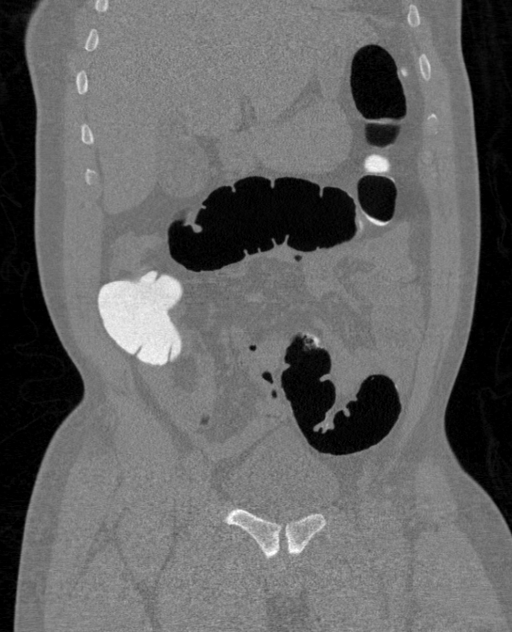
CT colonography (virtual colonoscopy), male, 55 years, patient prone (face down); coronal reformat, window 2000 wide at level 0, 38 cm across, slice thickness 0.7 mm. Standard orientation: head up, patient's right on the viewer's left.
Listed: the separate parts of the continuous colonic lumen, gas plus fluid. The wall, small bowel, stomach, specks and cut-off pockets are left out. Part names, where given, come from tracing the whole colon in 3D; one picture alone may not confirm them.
Positions are pixels; a box gives two corners and an outline is an SVG path.
Colon lumen: 6 pieces.
1. Cecum near the ascending colon, on the patient's right: x1=99 y1=271 x2=181 y2=364; 4.8 cm wide; filled with fluid, contrast-tagged, about 770 HU.
2. Transverse colon, across the midline: outline M253 177L269 181L272 189L275 181L282 178L310 182L318 186L320 198L326 187L342 191L352 200L353 234L332 245L302 250L288 244L286 233L281 243L271 237L272 246L268 249L258 246L257 251L249 253L244 248L241 259L219 268L196 271L176 260L169 242L173 224L179 221L182 227L201 232L203 228L196 221L200 211L207 207L203 202L222 187L228 186L235 193V183Z; 4.4 cm wide; gas-filled, no fluid.
3. Sigmoid colon, on the patient's left: outline M297 338H306L301 340L303 344L315 341L309 338H317L329 359L327 372L318 380L329 381L334 399L324 417L312 426L314 433L320 429L323 435L333 430L340 411L346 418L351 415L347 405L358 400L357 394L370 376L381 375L391 381L399 411L388 432L378 441L340 454L310 444L282 382L283 372L291 366L285 358L288 348Z; 3.2 cm wide; almost all gas.
4. Left colic (splenic) flexure running into the transverse colon, on the patient's left: x1=351 y1=45 x2=405 y2=117; 3.6 cm wide; gas-filled, no fluid.
5. Transverse colon, on the patient's left: x1=358 y1=154 x2=395 y2=222; 2.6 cm wide; about 25% fluid, contrast-tagged, about 790 HU, fluid at x1=365 y1=154 x2=390 y2=181.
6. Transverse colon near the left colic (splenic) flexure, on the patient's left: x1=367 y1=121 x2=395 y2=145; 1.8 cm wide; a trace of fluid.